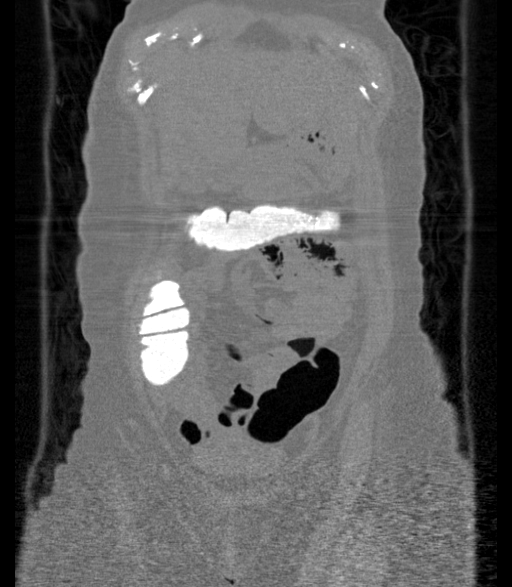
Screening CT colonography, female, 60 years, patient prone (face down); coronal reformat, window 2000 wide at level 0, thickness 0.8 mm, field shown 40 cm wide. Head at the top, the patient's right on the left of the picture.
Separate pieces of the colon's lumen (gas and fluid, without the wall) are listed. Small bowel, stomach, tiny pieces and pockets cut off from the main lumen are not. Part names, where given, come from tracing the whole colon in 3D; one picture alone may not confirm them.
In pixels: boxes by their left, top, right and bottom edges, outlines as x,y pairs in turn, points as (x, y).
The open lumen of the colon shows in 4 places.
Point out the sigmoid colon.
On the patient's left, outline (322,348,336,355,338,365,335,385,324,404,306,413,276,441,263,441,252,435,249,424,260,409,261,395,276,389,282,374,300,362,308,362,317,369,315,357), 3.7 cm wide, gas only.
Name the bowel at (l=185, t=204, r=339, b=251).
Transverse colon, 3.1 cm wide, fluid-filled, almost no gas, tagged bright, near 940 HU.
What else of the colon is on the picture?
Cecum, on the patient's right, (l=139, t=310, r=188, b=385), 3.4 cm wide, fluid-filled, almost no gas, tagged (1160 HU).
Cecum near the ascending colon, on the patient's right, outline (161,281,169,281,178,286,179,296,183,303,158,310,146,316,142,315,144,307,151,300,148,296,150,289), 2.1 cm wide, filled with fluid, tagged bright, near 1380 HU.